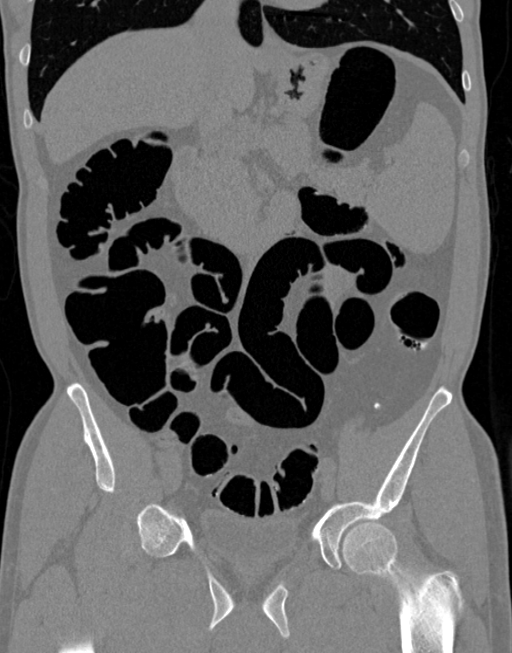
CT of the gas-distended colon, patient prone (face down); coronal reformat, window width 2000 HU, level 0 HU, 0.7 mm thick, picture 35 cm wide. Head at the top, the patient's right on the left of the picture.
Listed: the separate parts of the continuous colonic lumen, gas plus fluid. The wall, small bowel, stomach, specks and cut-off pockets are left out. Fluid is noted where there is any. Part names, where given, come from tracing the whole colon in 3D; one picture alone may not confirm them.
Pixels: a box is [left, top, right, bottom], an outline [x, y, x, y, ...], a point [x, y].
Colon lumen: 10 pieces.
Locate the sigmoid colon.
On the patient's right, [192, 435, 226, 474], 2.2 cm wide; near the midline, [220, 476, 254, 515], 2.0 cm wide; near the midline, [259, 482, 273, 516], 0.9 cm wide; on the patient's left, outline [296, 449, 314, 456, 317, 462, 310, 472, 311, 486, 304, 498, 297, 505, 281, 509, 277, 494, 281, 491, 281, 487, 279, 482, 274, 479, 274, 476, 277, 473, 282, 479, 284, 478, 286, 472, 282, 467, 282, 462], 1.9 cm wide.
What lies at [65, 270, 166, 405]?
Cecum, 4.4 cm wide.
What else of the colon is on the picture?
Transverse colon near the hepatic flexure, on the patient's right, outline [121, 139, 129, 140, 133, 149, 140, 140, 153, 147, 166, 147, 171, 153, 170, 163, 155, 188, 154, 198, 145, 206, 139, 200, 139, 210, 125, 211, 124, 217, 117, 218, 109, 201, 104, 208, 111, 216, 106, 220, 109, 227, 99, 225, 86, 233, 106, 233, 105, 240, 97, 243, 96, 252, 74, 258, 70, 250, 76, 246, 64, 246, 57, 233, 59, 222, 69, 221, 60, 212, 63, 194, 70, 191, 70, 184, 83, 185, 76, 174, 81, 169, 92, 171, 86, 164, 94, 154, 106, 149, 116, 158, 111, 146], 3.5 cm wide.
Descending colon, on the patient's left, outline [304, 187, 315, 190, 312, 193, 314, 195, 327, 195, 334, 198, 338, 206, 346, 204, 349, 209, 362, 208, 366, 219, 357, 231, 333, 234, 320, 234, 314, 231, 302, 218, 302, 204, 298, 194], 2.4 cm wide.
Descending colon running into the splenic flexure, on the patient's left, [320, 47, 394, 149], 4.2 cm wide.
Descending colon, on the patient's left, [324, 151, 340, 160], 0.7 cm wide.
Junction of the sigmoid and descending colon, on the patient's left, [391, 293, 438, 337], 2.9 cm wide.